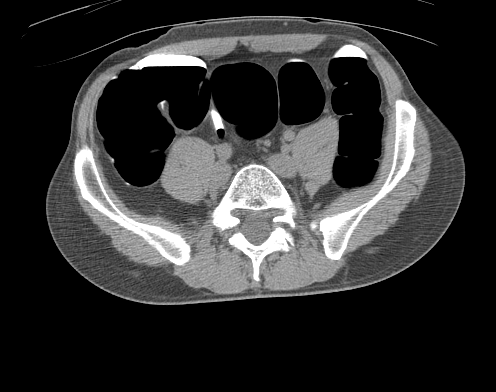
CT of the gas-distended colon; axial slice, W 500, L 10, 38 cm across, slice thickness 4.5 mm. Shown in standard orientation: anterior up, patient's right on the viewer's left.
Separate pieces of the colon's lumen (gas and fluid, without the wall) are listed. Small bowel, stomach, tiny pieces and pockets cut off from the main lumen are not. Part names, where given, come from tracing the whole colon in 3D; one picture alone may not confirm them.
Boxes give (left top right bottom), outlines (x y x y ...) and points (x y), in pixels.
The fluid lies against the front wall of the bowel, so the patient is prone.
Height: about 3 cm below the top of the iliac crests. The open lumen of the colon shows in 4 places.
1. Stretch from the ascending colon to the cecum, on the patient's right: outline (152 55 181 55 202 61 204 74 196 84 195 101 200 100 206 83 209 98 204 115 189 128 176 123 168 97 156 102 158 114 173 135 166 146 153 146 142 153 146 157 161 156 162 165 151 182 136 184 119 171 119 159 107 145 112 144 112 137 101 132 97 112 108 84 117 82 129 67); 4.4 cm wide; fluid fills about 10%, tagged bright, near 1220 HU, up to 13 mm deep, fluid at (129 55 204 71).
2. Sigmoid colon, near the midline: (212 64 276 135); 4.1 cm wide; gas-filled; some tagged residue lies along the wall.
3. Sigmoid colon, on the patient's left: (279 60 323 123); 3.1 cm wide; gas-filled, no fluid.
4. Sigmoid-descending junction, on the patient's left: (330 46 381 185); 3.0 cm wide; fluid fills about 5%, tagged bright, near 800 HU, up to 11 mm deep, fluid at (334 46 366 60).